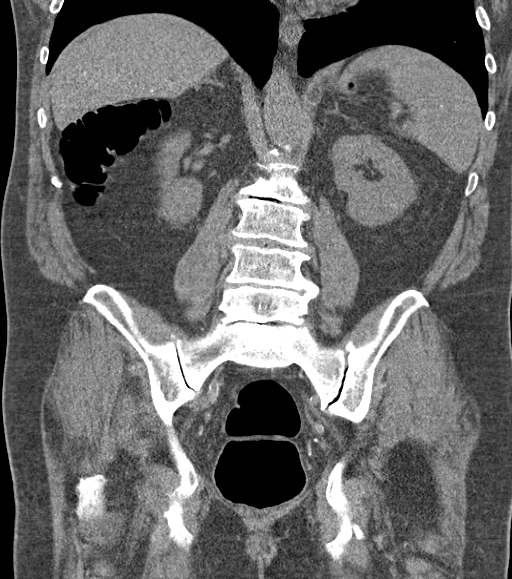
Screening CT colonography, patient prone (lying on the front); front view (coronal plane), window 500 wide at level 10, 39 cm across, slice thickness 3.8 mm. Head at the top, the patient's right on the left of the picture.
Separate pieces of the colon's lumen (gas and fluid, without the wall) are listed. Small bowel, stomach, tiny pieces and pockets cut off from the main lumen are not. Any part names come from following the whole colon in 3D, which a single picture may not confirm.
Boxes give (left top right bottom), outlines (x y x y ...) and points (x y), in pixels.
Colon lumen: 5 pieces.
Colon, on the patient's right, at outline (128 105 137 109 144 125 136 142 118 152 114 147 104 146 111 162 97 163 104 177 102 182 71 179 66 171 62 146 62 141 70 143 71 140 63 132 72 124 77 127 78 121 85 126 83 118 88 113 98 116 100 109): 3.1 cm wide, gas-filled, no fluid. Colon, on the patient's right, at (77 190 94 203): 0.8 cm wide, gas only. Colon, on the patient's right, at outline (143 101 155 102 154 106 159 121 154 126 148 124 143 112 139 107 138 104): 1.1 cm wide, filled with gas. Colon, near the midline, at (215 441 304 507): 4.8 cm wide, gas-filled, no fluid. Colon, near the midline, at (227 382 299 435): 3.8 cm wide, filled with gas.